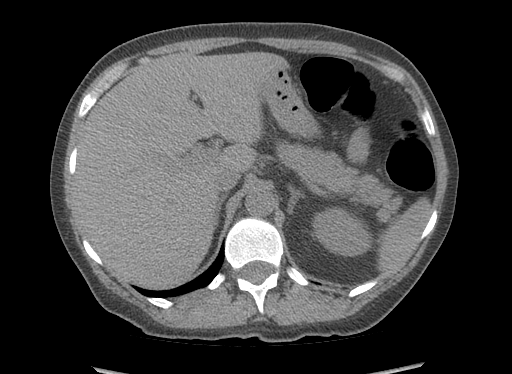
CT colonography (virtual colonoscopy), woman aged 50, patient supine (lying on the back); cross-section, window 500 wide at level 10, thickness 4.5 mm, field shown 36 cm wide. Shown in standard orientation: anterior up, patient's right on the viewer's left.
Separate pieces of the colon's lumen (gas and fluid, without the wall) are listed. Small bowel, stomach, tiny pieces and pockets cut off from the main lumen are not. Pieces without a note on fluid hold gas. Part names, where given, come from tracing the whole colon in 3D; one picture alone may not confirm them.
In pixels: boxes by their left, top, right and bottom edges, outlines as x,y pairs in turn, points as (x, y).
Level: about 14 cm above the iliac crests. 3 separate pieces of colon lumen.
1. Transverse colon, on the patient's left: (l=301, t=58, r=351, b=110); 2.7 cm wide.
2. Left colic (splenic) flexure running into the transverse colon, on the patient's left: (l=347, t=81, r=369, b=110); 1.4 cm wide.
3. Descending colon running into the left colic (splenic) flexure, on the patient's left: (l=387, t=144, r=433, b=189); 2.9 cm wide.